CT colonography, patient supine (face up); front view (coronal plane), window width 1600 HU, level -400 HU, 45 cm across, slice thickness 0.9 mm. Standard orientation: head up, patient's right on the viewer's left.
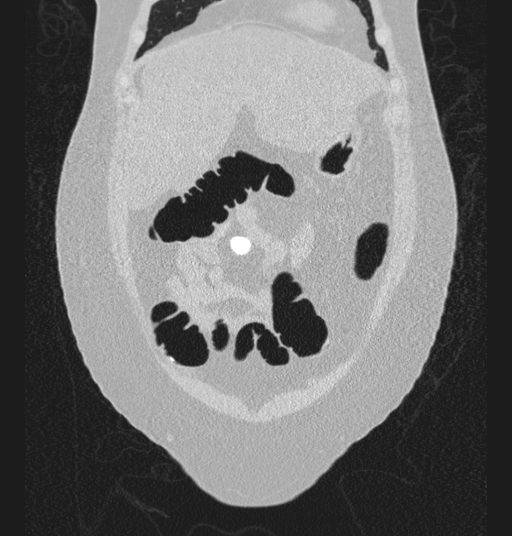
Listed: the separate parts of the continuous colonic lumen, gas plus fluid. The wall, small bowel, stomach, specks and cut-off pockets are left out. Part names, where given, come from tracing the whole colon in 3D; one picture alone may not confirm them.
Positions are pixels; a box gives two corners and an outline is an SVG path.
The open lumen of the colon shows in 6 places.
1. Cecum near the ascending colon, on the patient's right: outline M165 301L167 303L172 302L176 310L159 321H153L152 313L154 307Z; 1.2 cm wide; gas only.
2. Transverse colon near the hepatic flexure, on the patient's right: outline M238 152L278 165L290 176L293 190L289 195L268 190V172L257 190L251 186L243 188L246 193L243 201L234 198L233 206L222 205L226 217L219 223L211 222V233L164 241L154 226L158 213L172 198L179 197L184 203L185 194L191 196L193 187L202 191L197 180H203L209 171L220 176L219 161L234 158Z; 3.3 cm wide; filled with gas.
3. Cecum, on the patient's right: outline M181 312H185L188 318L182 329L186 330L194 325L197 327V332L203 337L207 357L202 364L184 365L172 355L167 354L163 342L157 343L156 328L160 323L172 319Z; 3.1 cm wide; gas-filled, no fluid.
4. Transverse colon, near the midline: x1=231 y1=237 x2=249 y2=253; 1.3 cm wide; filled with fluid, tagged (1890 HU).
5. Transverse colon, on the patient's left: outline M284 273L300 288V293L290 301L307 300L315 315L323 320L326 335L315 353L299 355L291 345L283 344L280 337L282 334L274 328L272 285L278 275Z; 3.5 cm wide; no fluid.
6. Transverse colon, on the patient's left: x1=356 y1=224 x2=386 y2=278; 2.4 cm wide; filled with gas.